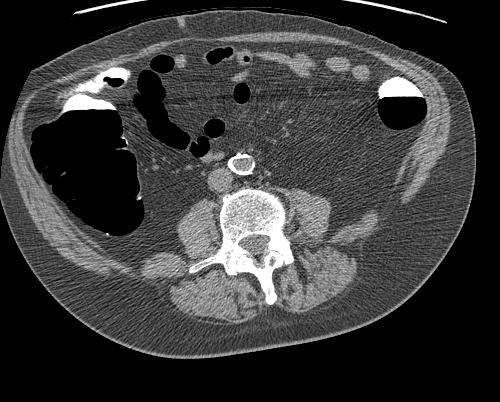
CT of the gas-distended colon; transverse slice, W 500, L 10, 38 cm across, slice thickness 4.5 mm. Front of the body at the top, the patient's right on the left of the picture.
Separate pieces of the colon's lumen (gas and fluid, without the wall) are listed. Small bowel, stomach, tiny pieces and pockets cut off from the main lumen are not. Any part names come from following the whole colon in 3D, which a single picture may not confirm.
Boxes give (left top right bottom), outlines (x y x y ...) and points (x y), in pixels.
The fluid lies against the anterior wall of the bowel, so the patient is prone (lying on the front).
Height: about 1 cm above the top of the iliac crests. Colon lumen: 2 pieces.
1. Ascending colon, on the patient's right: outline (94 101 110 104 120 121 117 138 124 145 110 150 128 152 134 159 138 189 131 201 141 203 142 215 139 223 125 233 108 232 89 221 84 216 88 211 85 206 73 211 68 205 77 200 76 196 65 200 53 187 68 170 63 168 48 181 44 173 50 164 46 162 39 170 33 157 32 146 39 128 55 124 65 114 79 113 81 106); 4.8 cm wide; a little fluid, tagged bright, near 1550 HU, up to 8 mm deep, fluid at (81 101 112 110).
2. Descending colon, on the patient's left: (379 78 425 127); 3.2 cm wide; 35% of it is fluid, tagged (1140 HU), up to 17 mm deep, fluid at (380 78 422 99).